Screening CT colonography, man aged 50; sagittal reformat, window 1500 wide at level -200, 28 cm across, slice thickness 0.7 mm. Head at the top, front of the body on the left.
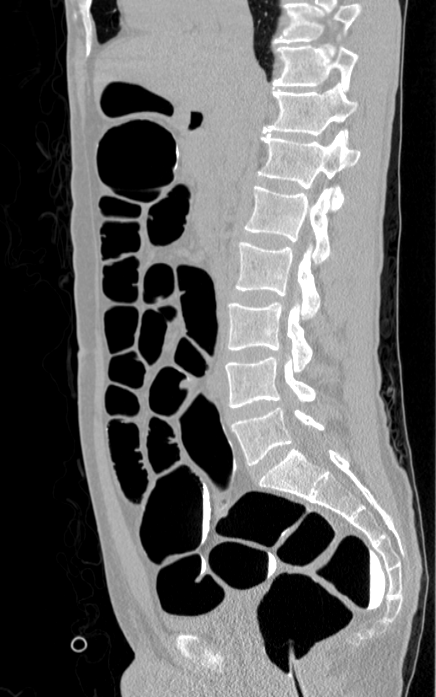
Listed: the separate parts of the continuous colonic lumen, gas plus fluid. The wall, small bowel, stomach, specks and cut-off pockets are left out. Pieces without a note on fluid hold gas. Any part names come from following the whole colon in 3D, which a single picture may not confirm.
Boxes give (left top right bottom), outlines (x y x y ...) and points (x y), in pixels.
Patient supine: fluid settles along the posterior wall.
The plane lies 1 cm right of the midline. The open lumen of the colon shows in 10 places.
1. Transverse colon: (97 120 175 201); 4.5 cm wide; gas, with bright residue at its wall.
2. Cecum: (140 466 210 563); 4.2 cm wide; fluid fills about 10%, contrast-tagged, about 1210 HU, up to 7 mm deep, fluid at (200 484 210 542).
3. Sigmoid colon: (149 368 185 414); 2.1 cm wide.
4. Sigmoid colon: (157 554 223 615); 2.5 cm wide; gas, with bright residue at its wall.
5. Sigmoid colon: outline (199 395 215 407 222 432 230 447 231 469 224 487 215 482 191 458 183 443 180 419); 2.6 cm wide; gas, with bright residue at its wall.
6. Sigmoid colon: (209 542 275 588); 2.8 cm wide; about 10% fluid, tagged bright, near 930 HU, up to 7 mm deep, fluid at (266 553 275 577).
7. Sigmoid colon: outline (250 492 275 495 304 508 299 517 283 529 270 546 216 531 218 522 227 517 229 510 243 495); 3.2 cm wide.
8. Rectum: outline (284 573 305 575 351 612 343 627 315 641 298 658 294 640 289 638 287 671 272 662 266 652 258 619 261 601 273 581); 4.0 cm wide.
9. Sigmoid colon: outline (310 513 321 516 331 527 333 531 331 540 322 551 307 563 293 564 283 561 277 555 278 549); 2.2 cm wide.
10. Upper rectum or lowest sigmoid colon: outline (348 536 358 538 366 548 377 549 374 553 384 574 385 588 379 604 370 609 356 604 340 592 331 580 318 573); 3.2 cm wide; about 25% fluid, contrast-tagged, about 1220 HU, up to 12 mm deep, fluid at (367 549 385 607).